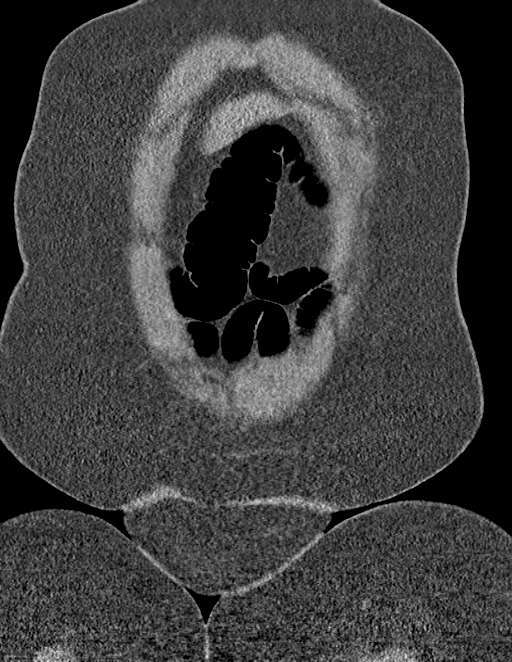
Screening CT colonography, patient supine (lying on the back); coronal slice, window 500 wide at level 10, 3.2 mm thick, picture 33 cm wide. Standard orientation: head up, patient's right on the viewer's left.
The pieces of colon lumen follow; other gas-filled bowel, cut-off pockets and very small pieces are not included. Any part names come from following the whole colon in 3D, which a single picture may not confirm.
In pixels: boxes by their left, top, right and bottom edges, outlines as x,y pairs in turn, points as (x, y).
Colon lumen: one piece.
| Part | Side | Place | Width | Content |
| --- | --- | --- | --- | --- |
| colonic loop | on the patient's right | outline (265,128,281,131,293,148,287,156,283,141,278,150,268,148,280,164,276,180,262,177,274,186,270,211,260,211,268,216,266,233,260,241,251,236,248,239,255,246,254,257,245,260,247,267,239,266,245,273,245,288,234,306,220,316,197,318,179,307,174,285,175,274,179,273,180,280,186,275,194,289,200,287,185,260,187,245,195,243,188,238,188,231,208,211,209,203,214,204,207,197,212,176,225,169,226,160,233,159,233,147) | 3.5 cm | gas-filled, no fluid |